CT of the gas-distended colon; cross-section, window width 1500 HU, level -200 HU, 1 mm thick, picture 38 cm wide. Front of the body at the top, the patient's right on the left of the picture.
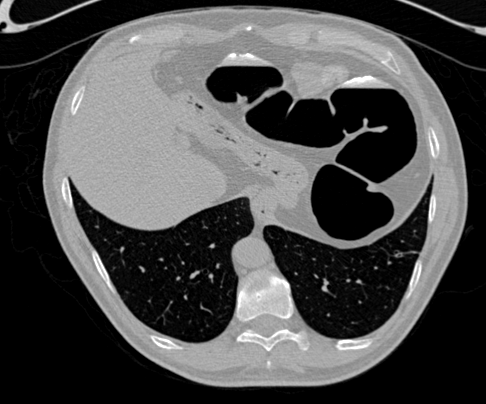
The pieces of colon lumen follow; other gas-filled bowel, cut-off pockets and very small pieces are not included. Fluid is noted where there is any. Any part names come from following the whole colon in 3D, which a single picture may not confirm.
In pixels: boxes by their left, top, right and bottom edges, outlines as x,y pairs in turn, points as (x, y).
Patient prone (lying on the front): fluid settles along the front wall.
Level: about 20 cm above the top of the iliac crests. Colon lumen: 3 pieces.
1. Colon, near the midline: (l=207, t=53, r=281, b=102); 3.3 cm wide; fluid fills about 25%, about 180 HU, up to 12 mm deep, fluid at (l=217, t=53, r=272, b=67).
2. Colon, on the patient's left: outline (368,75,389,84,404,99,415,127,412,156,379,182,337,162,336,158,359,135,382,133,388,128,386,124,369,127,364,116,356,130,347,132,343,128,344,135,338,142,311,146,268,137,247,122,246,115,251,109,281,91,291,97,286,117,298,101,310,99,326,101,334,116,336,108,331,96,339,84); 3.7 cm wide; fluid fills about 5%, tagged (290 HU), up to 12 mm deep, fluid at (l=337, t=75, r=392, b=89).
3. Colon, on the patient's left: (l=311, t=165, r=392, b=239); 4.5 cm wide.